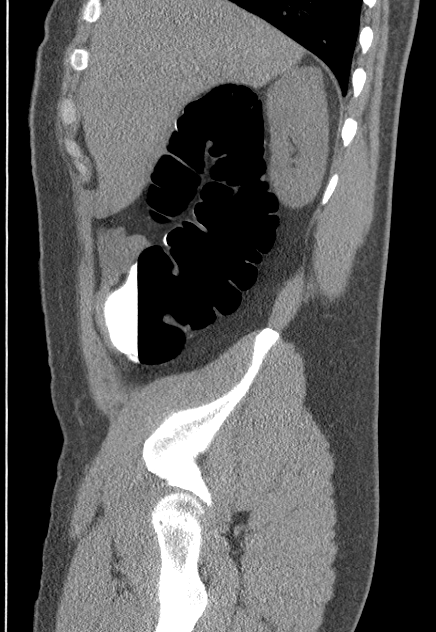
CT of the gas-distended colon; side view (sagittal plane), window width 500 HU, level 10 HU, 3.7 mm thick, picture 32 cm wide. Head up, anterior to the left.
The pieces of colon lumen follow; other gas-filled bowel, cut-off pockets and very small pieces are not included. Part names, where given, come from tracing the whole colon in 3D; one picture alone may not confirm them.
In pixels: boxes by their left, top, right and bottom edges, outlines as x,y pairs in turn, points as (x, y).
Patient prone (lying on the front): fluid settles along the anterior wall.
The plane lies 8 cm right of the midline. 2 separate pieces of colon lumen.
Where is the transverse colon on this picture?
Outline (166,156,197,178,197,184,191,196,186,200,180,200,183,207,169,214,157,210,150,202,152,186,173,196,162,184,153,180,156,168), 2.1 cm wide, filled with gas.
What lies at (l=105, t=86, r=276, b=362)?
Right colic (hepatic) flexure running into the ascending colon, 4.1 cm wide, 10% of it is fluid, contrast-tagged, about 770 HU, up to 27 mm deep, fluid at (l=105, t=261, r=140, b=360).